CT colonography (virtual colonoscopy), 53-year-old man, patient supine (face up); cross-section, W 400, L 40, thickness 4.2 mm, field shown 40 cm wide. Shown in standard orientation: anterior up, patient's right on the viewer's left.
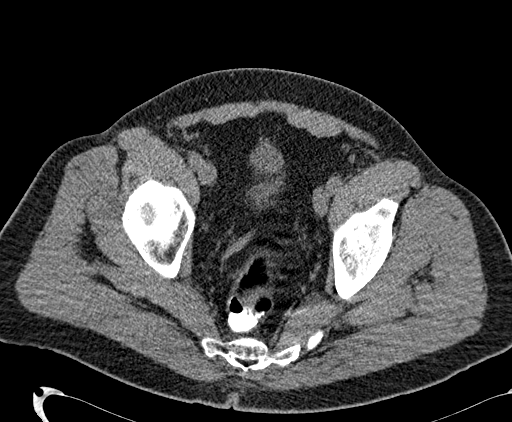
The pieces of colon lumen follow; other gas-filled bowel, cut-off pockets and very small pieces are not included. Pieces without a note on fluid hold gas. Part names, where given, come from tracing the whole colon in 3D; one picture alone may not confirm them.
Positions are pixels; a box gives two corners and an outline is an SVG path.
Height: about 12 cm below the top of the iliac crests. Colon lumen: one piece.
| Part | Place | Width | Content |
| --- | --- | --- | --- |
| upper rectum or lowest sigmoid colon | x1=231 y1=300 x2=243 y2=332 | 1.1 cm | 80% of it is fluid, tagged (950 HU), up to 17 mm deep, fluid at x1=231 y1=311 x2=243 y2=332 |